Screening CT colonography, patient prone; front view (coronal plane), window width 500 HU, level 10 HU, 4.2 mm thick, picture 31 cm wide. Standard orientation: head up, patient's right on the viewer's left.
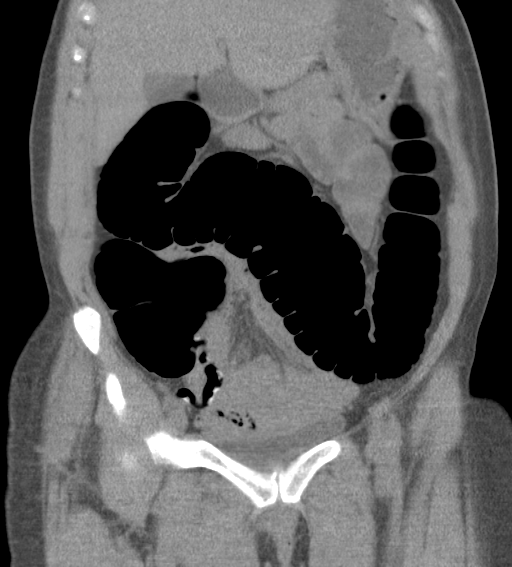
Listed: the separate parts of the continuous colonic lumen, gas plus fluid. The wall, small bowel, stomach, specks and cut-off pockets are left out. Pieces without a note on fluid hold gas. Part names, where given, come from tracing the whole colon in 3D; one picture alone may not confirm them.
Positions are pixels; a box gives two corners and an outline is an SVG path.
Colon lumen: 5 pieces.
1. Cecum, on the patient's right: outline M114 241L137 245L174 268L198 257H210L221 265L220 298L212 306L200 308L201 317L186 348L193 359L184 373L163 375L149 369L126 345L115 315L141 307L161 310L167 303L152 295L125 306H110L98 285L97 261Z; 3.5 cm wide.
2. Transverse colon, across the midline: outline M171 103L200 109L207 131L201 144L190 145L192 158L178 179L153 181L156 188L178 185L161 202L176 199L201 165L220 153L248 157L255 173L260 163L271 164L274 173L278 167L297 173L308 185V198L331 209L341 224L338 235L357 249L362 297L351 315L365 312L371 346L378 342L375 292L385 271L380 253L394 244L385 234L390 217H419L433 225V297L416 357L406 369L389 375L376 369L372 378L359 381L353 373H337L339 361L329 369L319 365L320 348L307 353L296 341L305 328L292 331L286 325L297 308L282 314L274 305L281 296L269 299L264 293L262 280L280 269L257 276L250 266V257L264 248L260 242L239 255L227 247L231 232L216 239V224L210 239L195 234L190 243L178 242L171 224L170 242L161 247L110 230L100 214L104 173L129 133Z; 4.8 cm wide.
3. Transverse colon, on the patient's left: x1=392 y1=176 x2=435 y2=211; 2.0 cm wide.
4. Transverse colon near the left colic (splenic) flexure, on the patient's left: x1=396 y1=115 x2=416 y2=132; 1.0 cm wide.
5. Transverse colon, on the patient's left: x1=397 y1=141 x2=431 y2=171; 1.7 cm wide.